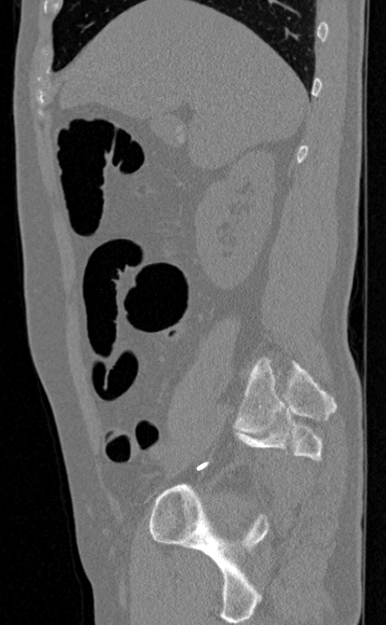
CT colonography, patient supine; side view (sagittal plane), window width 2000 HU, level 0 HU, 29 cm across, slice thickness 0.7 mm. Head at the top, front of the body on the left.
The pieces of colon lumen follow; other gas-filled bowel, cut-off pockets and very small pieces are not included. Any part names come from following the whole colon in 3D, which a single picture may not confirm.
Boxes give (left top right bottom), outlines (x y x y ...) and points (x y), in pixels.
The plane lies 6 cm right of the midline. Colon lumen: 3 pieces.
Transverse colon running into the hepatic flexure at (58 120 113 234): 3.4 cm wide, gas only. Hepatic flexure running into the ascending colon at (113 129 143 172): 1.7 cm wide, filled with gas. Cecum near the ascending colon at (124 263 187 331): 4.0 cm wide, no fluid.